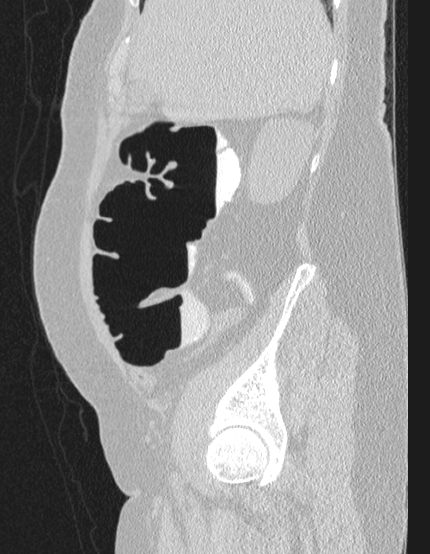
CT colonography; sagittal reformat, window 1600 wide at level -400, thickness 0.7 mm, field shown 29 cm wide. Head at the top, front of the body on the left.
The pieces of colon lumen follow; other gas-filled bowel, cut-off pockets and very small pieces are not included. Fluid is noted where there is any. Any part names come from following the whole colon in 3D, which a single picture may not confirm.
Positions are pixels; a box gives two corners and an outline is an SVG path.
Patient supine (face up): fluid settles along the posterior wall.
The plane lies 9 cm right of the midline. The open lumen of the colon shows in one place.
1. Stretch from the ascending colon to the cecum: outline M157 122L172 123V133L218 129L237 157L240 177L230 201L206 219L198 239L185 242L196 249L188 277L155 288L136 306L177 295L197 299L209 316L207 331L195 342L166 349L157 362L134 364L116 347L124 335L112 334L94 292L93 257L120 256L96 245L94 224L113 221L100 214V204L118 185L139 180L149 200L157 198L149 178L167 190L175 185L164 176L177 167L176 160L151 173L156 159L148 150L144 171L133 169L129 152L126 163L120 157L125 139Z; 5.0 cm wide; 15% of it is fluid, contrast-tagged, about 540 HU, up to 18 mm deep, fluid at x1=214 y1=128 x2=240 y2=215, x1=186 y1=243 x2=196 y2=275 and x1=178 y1=299 x2=210 y2=345.